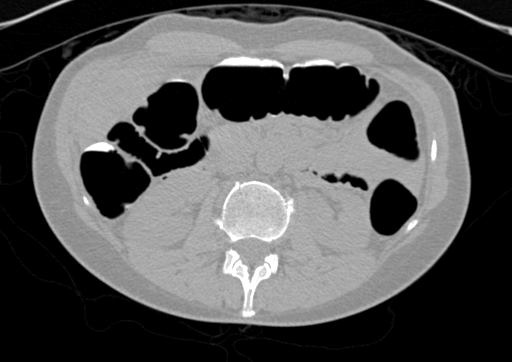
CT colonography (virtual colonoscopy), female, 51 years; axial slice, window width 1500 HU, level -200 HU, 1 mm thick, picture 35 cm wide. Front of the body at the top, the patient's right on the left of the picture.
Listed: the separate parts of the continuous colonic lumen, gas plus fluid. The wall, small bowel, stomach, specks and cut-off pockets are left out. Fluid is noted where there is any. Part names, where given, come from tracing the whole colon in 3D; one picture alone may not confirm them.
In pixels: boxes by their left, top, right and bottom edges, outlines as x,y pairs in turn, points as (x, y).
The fluid lies against the anterior wall of the bowel, so the patient is prone.
The slice lies about 7 cm above the iliac crests. Colon lumen: 5 pieces.
1. Ascending colon near the hepatic flexure, on the patient's right: outline (100,142,109,144,127,168,133,163,139,164,149,178,147,186,134,200,122,202,123,210,113,217,101,213,81,174,81,159,85,149); 3.1 cm wide; about 5% fluid, contrast-tagged, about 820 HU, up to 8 mm deep, fluid at (l=85, t=142, r=112, b=152).
2. Transverse colon near the hepatic flexure, on the patient's right: (l=133, t=83, r=197, b=148); 3.3 cm wide.
3. Transverse colon, across the midline: (l=202, t=57, r=378, b=121); 4.1 cm wide; about 10% fluid, tagged (660 HU), up to 9 mm deep, fluid at (l=218, t=57, r=283, b=69) and (l=294, t=60, r=341, b=68).
4. Transverse colon near the splenic flexure, on the patient's left: (l=367, t=101, r=417, b=158); 2.9 cm wide.
5. Descending colon, on the patient's left: (l=370, t=180, r=416, b=234); 2.8 cm wide.